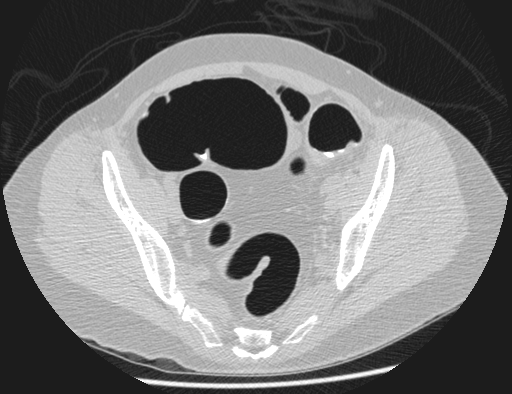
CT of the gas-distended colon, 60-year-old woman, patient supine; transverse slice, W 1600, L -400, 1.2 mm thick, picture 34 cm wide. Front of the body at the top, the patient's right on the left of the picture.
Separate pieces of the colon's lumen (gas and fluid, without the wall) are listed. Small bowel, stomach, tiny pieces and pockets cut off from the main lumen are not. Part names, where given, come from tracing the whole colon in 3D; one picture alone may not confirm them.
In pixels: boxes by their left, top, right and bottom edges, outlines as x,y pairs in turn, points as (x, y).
The slice lies about 8 cm below the top of the iliac crests. The open lumen of the colon shows in 5 places.
1. Cecum near the ascending colon, near the midline: (l=138, t=78, r=286, b=170); 5.4 cm wide; gas-filled, no fluid.
2. Sigmoid colon, on the patient's right: (l=180, t=171, r=226, b=218); 3.0 cm wide; gas-filled; some tagged residue lies along the wall.
3. Sigmoid colon, near the midline: (l=210, t=223, r=229, b=245); 1.1 cm wide; filled with gas.
4. Sigmoid colon near the rectum, near the midline: outline (262,234,279,235,291,243,297,252,298,271,293,288,284,301,273,310,256,315,248,309,247,297,253,290,255,280,269,265,271,257,262,255,251,272,239,278,230,275,228,269,238,249); 2.3 cm wide; filled with gas.
5. Sigmoid colon near the descending colon, on the patient's left: (l=309, t=104, r=360, b=156); 2.9 cm wide; about 5% fluid, tagged bright, near 510 HU, up to 5 mm deep, fluid at (l=321, t=149, r=342, b=156).